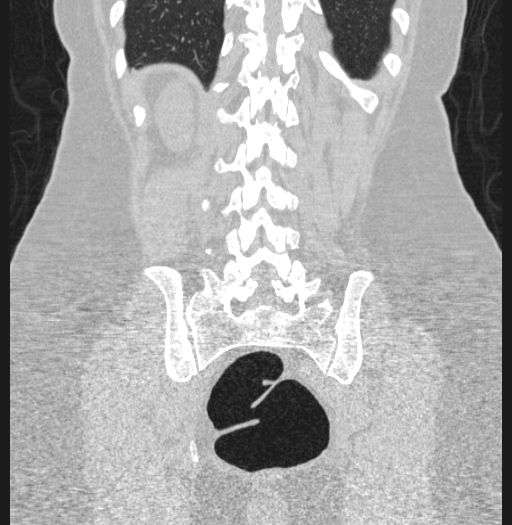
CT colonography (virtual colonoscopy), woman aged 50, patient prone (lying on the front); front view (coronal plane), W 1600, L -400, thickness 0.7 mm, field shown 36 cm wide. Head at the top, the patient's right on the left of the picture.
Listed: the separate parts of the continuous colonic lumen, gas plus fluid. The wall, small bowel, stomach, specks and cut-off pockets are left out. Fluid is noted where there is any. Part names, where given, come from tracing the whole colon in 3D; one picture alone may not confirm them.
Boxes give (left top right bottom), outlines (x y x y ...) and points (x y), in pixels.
The open lumen of the colon shows in one place.
1. Rectum near the sigmoid colon, near the midline: (207 352 328 470); 4.8 cm wide.